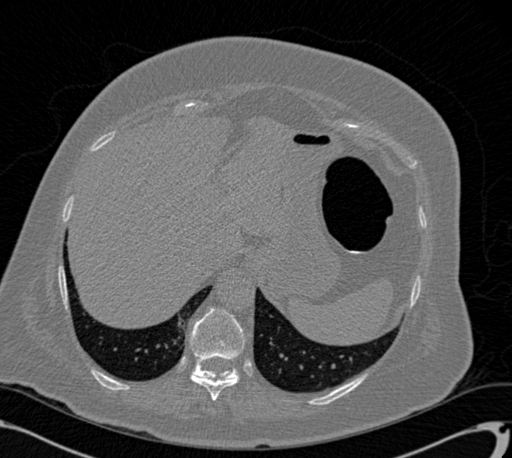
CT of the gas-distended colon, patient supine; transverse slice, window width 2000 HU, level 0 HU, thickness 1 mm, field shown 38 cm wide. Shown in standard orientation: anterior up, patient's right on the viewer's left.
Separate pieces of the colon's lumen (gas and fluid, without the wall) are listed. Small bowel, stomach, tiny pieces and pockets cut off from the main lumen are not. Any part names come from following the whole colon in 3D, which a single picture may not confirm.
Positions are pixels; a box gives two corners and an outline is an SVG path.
The slice lies about 17 cm above the top of the iliac crests. The open lumen of the colon shows in one place.
1. Colonic loop, on the patient's left: x1=322 y1=157 x2=391 y2=253; 4.9 cm wide; gas-filled, no fluid.